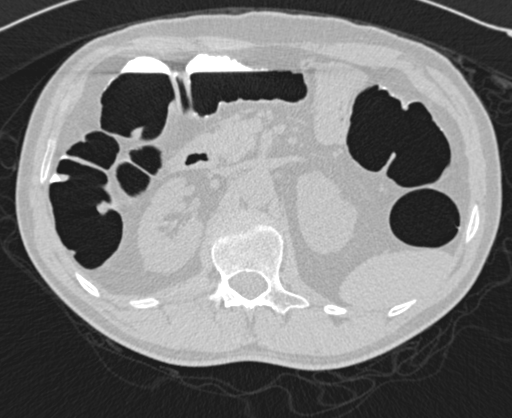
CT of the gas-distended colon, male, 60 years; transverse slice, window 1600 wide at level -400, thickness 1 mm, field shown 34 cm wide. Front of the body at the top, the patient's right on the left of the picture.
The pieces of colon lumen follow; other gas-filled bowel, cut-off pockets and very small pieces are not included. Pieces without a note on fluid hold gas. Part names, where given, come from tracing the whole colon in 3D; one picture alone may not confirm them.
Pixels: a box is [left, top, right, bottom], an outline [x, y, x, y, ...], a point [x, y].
Patient prone: fluid settles along the front wall.
Level: about 11 cm above the iliac crests. Colon lumen: 9 pieces.
1. Ascending colon near the right colic (hepatic) flexure, on the patient's right: [49, 160, 121, 268]; 3.0 cm wide; under 5% fluid, tagged bright, near 930 HU, up to 7 mm deep, fluid at [49, 175, 60, 184].
2. Ascending colon, on the patient's right: outline [94, 132, 101, 132, 111, 137, 117, 144, 118, 150, 108, 168, 78, 155, 67, 153, 75, 144, 79, 142, 85, 143, 87, 141, 86, 136]; 2.0 cm wide.
3. Transverse colon, on the patient's right: [101, 57, 173, 138]; 3.8 cm wide; fluid fills about 15%, tagged (1010 HU), up to 14 mm deep, fluid at [122, 57, 172, 77].
4. Transverse colon running into the right colic (hepatic) flexure, on the patient's right: [117, 163, 148, 194]; 1.6 cm wide.
5. Transverse colon near the right colic (hepatic) flexure, on the patient's right: [130, 147, 160, 173]; 1.4 cm wide.
6. Transverse colon, on the patient's right: [179, 83, 188, 108]; 0.4 cm wide.
7. Transverse colon, across the midline: outline [200, 54, 226, 56, 263, 72, 301, 74, 305, 94, 294, 101, 279, 97, 221, 99, 213, 112, 200, 114, 194, 108, 190, 74, 190, 61]; 3.0 cm wide; 20% of it is fluid, contrast-tagged, about 900 HU, up to 14 mm deep, fluid at [190, 54, 262, 74].
8. Transverse colon, on the patient's left: [347, 86, 449, 186]; 3.7 cm wide.
9. Descending colon, on the patient's left: [390, 189, 458, 246]; 3.7 cm wide.